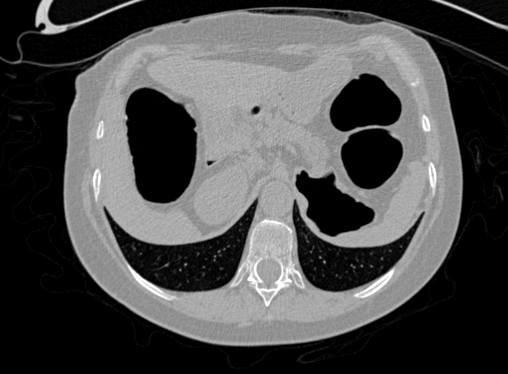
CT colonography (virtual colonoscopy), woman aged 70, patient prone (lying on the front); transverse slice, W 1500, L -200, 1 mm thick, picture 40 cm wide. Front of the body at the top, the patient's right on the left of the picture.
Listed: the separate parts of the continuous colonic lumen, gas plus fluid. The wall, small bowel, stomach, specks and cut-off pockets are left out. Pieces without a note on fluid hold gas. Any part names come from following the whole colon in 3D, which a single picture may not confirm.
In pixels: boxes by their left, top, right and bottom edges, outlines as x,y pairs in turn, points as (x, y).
Level: about 14 cm above the iliac crests. The open lumen of the colon shows in 3 places.
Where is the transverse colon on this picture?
Transverse colon running into the hepatic flexure, on the patient's right, (l=126, t=88, r=195, b=202), 5.1 cm wide; on the patient's left, (l=330, t=74, r=400, b=130), 3.7 cm wide.
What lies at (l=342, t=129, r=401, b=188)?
Descending colon near the left colic (splenic) flexure, 4.2 cm wide.